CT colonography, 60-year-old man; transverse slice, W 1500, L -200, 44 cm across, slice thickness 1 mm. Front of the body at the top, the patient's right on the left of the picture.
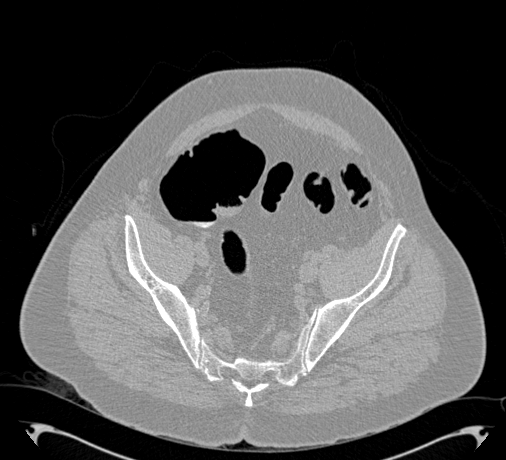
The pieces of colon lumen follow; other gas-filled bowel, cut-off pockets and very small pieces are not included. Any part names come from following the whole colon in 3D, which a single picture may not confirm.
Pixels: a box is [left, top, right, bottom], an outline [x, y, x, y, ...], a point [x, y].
Position: supine (lying on the back), as the fluid layers on the posterior side.
The slice lies about 9 cm below the top of the iliac crests. The open lumen of the colon shows in 5 places.
1. Cecum, on the patient's right: outline [233, 130, 262, 152, 264, 165, 255, 185, 247, 196, 237, 196, 239, 204, 226, 206, 217, 201, 210, 209, 215, 215, 211, 225, 201, 227, 182, 222, 171, 214, 163, 200, 163, 178, 185, 152, 191, 158, 193, 148, 201, 141]; 5.6 cm wide; a little fluid, tagged (300 HU), up to 7 mm deep, fluid at [182, 220, 213, 227].
2. Sigmoid colon near the rectum, near the midline: [222, 232, 244, 272]; 1.8 cm wide; gas only.
3. Sigmoid colon, near the midline: outline [282, 162, 287, 163, 290, 166, 292, 175, 284, 191, 279, 193, 279, 199, 275, 202, 274, 210, 270, 211, 262, 204, 264, 186, 270, 170]; 2.0 cm wide; filled with gas.
4. Sigmoid colon, on the patient's left: outline [312, 173, 316, 173, 318, 175, 312, 180, 311, 183, 313, 185, 321, 185, 323, 178, 326, 178, 329, 183, 330, 190, 333, 195, 333, 202, 331, 208, 326, 212, 322, 212, 320, 210, 322, 205, 318, 203, 316, 206, 315, 203, 306, 195, 304, 190, 304, 182, 308, 175]; 1.6 cm wide; filled with gas.
5. Sigmoid colon, on the patient's left: outline [350, 164, 353, 164, 358, 169, 362, 177, 365, 178, 369, 183, 370, 187, 370, 189, 365, 192, 361, 197, 358, 198, 355, 203, 352, 201, 352, 198, 356, 192, 352, 188, 347, 187, 341, 175, 341, 172, 343, 176, 345, 174, 348, 165]; 1.6 cm wide; no fluid.